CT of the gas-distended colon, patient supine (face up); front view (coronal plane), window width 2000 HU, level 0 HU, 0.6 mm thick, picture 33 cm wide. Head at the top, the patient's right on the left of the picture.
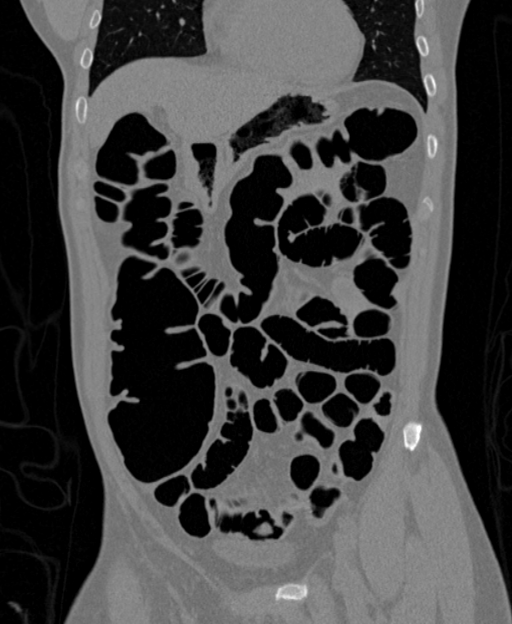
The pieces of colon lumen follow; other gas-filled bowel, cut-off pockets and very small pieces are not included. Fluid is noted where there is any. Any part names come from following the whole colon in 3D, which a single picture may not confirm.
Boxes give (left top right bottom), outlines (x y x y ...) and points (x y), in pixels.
The open lumen of the colon shows in 12 places.
1. Colon, on the patient's right: (94 182 123 200); 0.7 cm wide.
2. Colon, on the patient's right: (95 197 116 221); 1.2 cm wide.
3. Colon, on the patient's right: outline (130 113 144 117 148 124 164 137 165 142 156 150 147 150 141 155 132 151 125 153 133 159 136 167 136 180 125 183 99 175 96 164 98 153 113 127); 2.3 cm wide.
4. Colon, on the patient's right: (109 258 214 481); 5.0 cm wide.
5. Colon, on the patient's right: outline (155 184 166 186 164 191 156 193 155 196 167 198 170 206 165 216 155 219 157 223 162 222 166 225 166 232 162 237 153 239 148 246 155 247 162 244 167 252 164 258 142 251 123 241 125 233 133 226 133 223 125 218 126 207 137 191); 1.9 cm wide.
6. Colon, on the patient's right: (145 151 175 178); 1.5 cm wide.
7. Colon, near the midline: outline (261 156 279 157 291 180 288 186 274 189 282 199 275 216 252 219 257 227 273 228 271 251 275 254 276 271 267 298 256 317 248 322 238 317 234 322 222 312 225 296 231 296 237 308 240 293 249 296 253 291 241 282 244 274 232 263 226 242 225 229 233 214 230 198 236 184 253 172 256 159); 2.7 cm wide.
8. Colon, near the midline: (291 143 311 168); 1.0 cm wide.
9. Colon, on the patient's left: outline (306 414 309 414 319 422 326 430 332 432 332 440 328 446 321 445 315 436 306 431 302 421 303 417); 1.0 cm wide.
10. Colon, on the patient's left: outline (362 108 375 110 377 116 382 115 386 108 407 113 416 128 413 140 402 151 389 153 378 160 364 158 350 150 349 160 343 161 335 153 331 165 326 166 317 148 319 142 323 138 330 142 336 131 348 142 350 135 345 125 346 118); 2.8 cm wide.
11. Colon, on the patient's left: outline (361 420 370 420 375 423 382 432 382 440 376 451 370 451 372 458 370 469 357 480 345 474 340 447 346 441 354 442 356 440 355 428); 1.9 cm wide.
12. Colon, on the patient's left: (375 394 389 414); 0.8 cm wide.